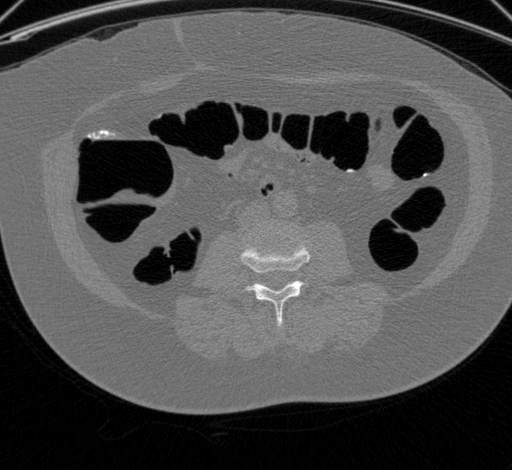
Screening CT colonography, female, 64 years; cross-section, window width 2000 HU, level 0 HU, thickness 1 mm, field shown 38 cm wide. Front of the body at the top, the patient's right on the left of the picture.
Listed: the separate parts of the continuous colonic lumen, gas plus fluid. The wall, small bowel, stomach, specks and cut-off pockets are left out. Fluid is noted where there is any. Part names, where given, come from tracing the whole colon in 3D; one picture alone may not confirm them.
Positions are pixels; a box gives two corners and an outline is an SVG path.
Patient prone (face down): fluid settles along the anterior wall.
Height: about 5 cm above the iliac crests. 12 separate pieces of colon lumen.
| Part | Side | Place | Width | Content |
| --- | --- | --- | --- | --- |
| cecum | on the patient's right | x1=77 y1=130 x2=172 y2=201 | 4.3 cm | fluid fills about 10%, tagged (220 HU), up to 10 mm deep, fluid at x1=85 y1=130 x2=136 y2=142 |
| hepatic flexure and cecum, joined on this picture | on the patient's right | outline M108 205H142L154 209L138 222L128 236L119 241H112L101 235L87 222V218L92 213L85 211Z | 2.6 cm | gas |
| transverse colon running into the hepatic flexure | on the patient's right | outline M193 230L198 232L199 239L196 242L190 268L177 269L174 272L175 268L171 263L168 267L170 276L162 282L149 283L137 278L134 273L135 268L154 248H162V254L170 258L171 242L184 233L195 242L196 238L191 232Z | 2.0 cm | gas |
| transverse colon | on the patient's right | outline M206 102L228 105L237 127L236 137L231 143L222 146L223 153L218 158L195 153L186 146L167 143L156 133H151L149 127L154 120L173 114L184 125L187 112L196 110Z | 3.3 cm | gas |
| transverse colon | near the midline | outline M236 104H239L240 108L245 106L252 108L255 107L266 113L267 131L264 135L256 139L246 137L243 130L245 125L244 118L241 111L237 109Z | 1.7 cm | gas |
| transverse colon | near the midline | x1=273 y1=114 x2=279 y2=131 | 0.6 cm | gas |
| transverse colon | near the midline | x1=282 y1=115 x2=308 y2=148 | 1.8 cm | gas |
| transverse colon | on the patient's left | x1=311 y1=112 x2=368 y2=169 | 2.8 cm | gas |
| descending colon | on the patient's left | x1=369 y1=220 x2=416 y2=270 | 2.8 cm | gas |
| transverse colon | on the patient's left | x1=392 y1=116 x2=442 y2=179 | 3.1 cm | gas |
| descending colon | on the patient's left | outline M428 187L438 190L442 196L444 205L438 215L431 224L428 226L422 225L417 230L403 227L392 217L393 212L416 191Z | 2.4 cm | gas |
| transverse colon | on the patient's left | x1=394 y1=107 x2=414 y2=126 | 1.0 cm | gas |